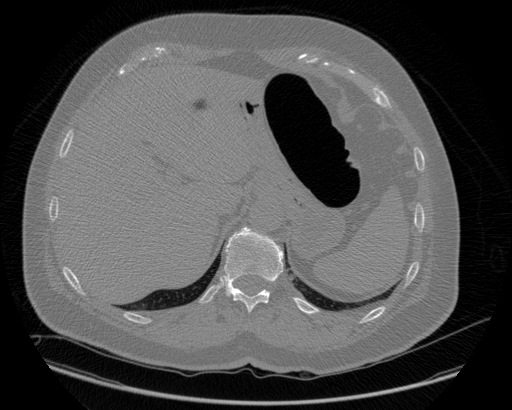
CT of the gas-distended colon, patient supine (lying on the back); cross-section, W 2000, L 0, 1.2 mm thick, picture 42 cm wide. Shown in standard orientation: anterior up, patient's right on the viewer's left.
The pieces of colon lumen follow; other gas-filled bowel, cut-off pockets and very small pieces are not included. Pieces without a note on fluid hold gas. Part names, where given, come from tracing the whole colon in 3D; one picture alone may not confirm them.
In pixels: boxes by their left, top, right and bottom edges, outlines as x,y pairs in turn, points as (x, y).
Height: about 13 cm above the top of the iliac crests. One piece of colon lumen.
1. Left colic (splenic) flexure running into the transverse colon, on the patient's left: outline (281,74,298,76,306,82,343,139,343,148,348,152,344,160,357,170,359,181,354,198,344,205,329,206,320,200,294,172,275,138,266,113,265,92,273,78); 4.8 cm wide.